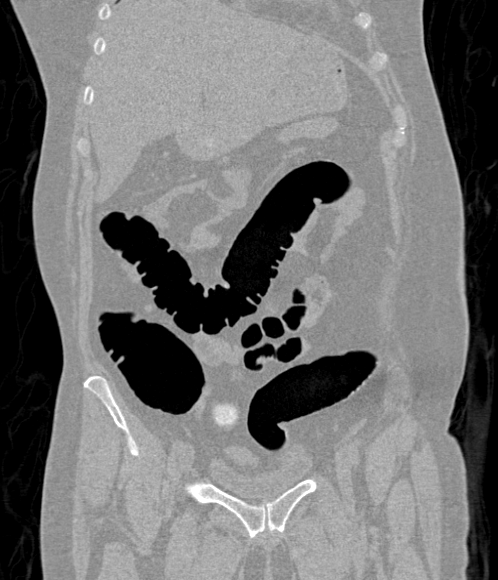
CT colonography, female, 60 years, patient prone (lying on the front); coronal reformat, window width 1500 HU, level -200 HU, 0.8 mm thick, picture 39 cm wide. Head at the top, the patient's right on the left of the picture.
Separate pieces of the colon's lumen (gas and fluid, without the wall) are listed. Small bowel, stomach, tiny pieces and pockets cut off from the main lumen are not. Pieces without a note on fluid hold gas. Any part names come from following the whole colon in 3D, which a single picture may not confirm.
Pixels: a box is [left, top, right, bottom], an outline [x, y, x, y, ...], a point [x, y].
Colon lumen: 4 pieces.
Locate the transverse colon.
Across the midline, outline [314, 162, 341, 168, 348, 179, 345, 191, 329, 202, 312, 198, 314, 207, 300, 228, 289, 232, 290, 245, 278, 247, 284, 254, 270, 265, 277, 272, 264, 294, 255, 293, 259, 302, 245, 296, 255, 311, 231, 326, 225, 317, 215, 333, 204, 331, 201, 322, 194, 332, 178, 326, 177, 310, 169, 314, 157, 305, 158, 286, 143, 283, 147, 273, 139, 273, 141, 261, 124, 257, 100, 228, 113, 212, 149, 222, 167, 242, 166, 251, 185, 261, 188, 281, 199, 283, 206, 298, 217, 285, 230, 288, 224, 263, 265, 198, 290, 172], 3.6 cm wide.
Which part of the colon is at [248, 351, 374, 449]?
Sigmoid colon near the descending colon, 3.8 cm wide.
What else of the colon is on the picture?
Cecum, on the patient's right, outline [106, 313, 130, 314, 130, 321, 135, 324, 143, 320, 160, 325, 190, 349, 204, 381, 189, 409, 180, 413, 164, 411, 136, 395, 118, 366, 125, 357, 121, 355, 114, 361, 113, 348, 107, 350, 102, 341, 100, 318], 5.4 cm wide.
Sigmoid colon, on the patient's right, [214, 405, 236, 424], 1.4 cm wide, fluid-filled, almost no gas, tagged bright, near 300 HU.